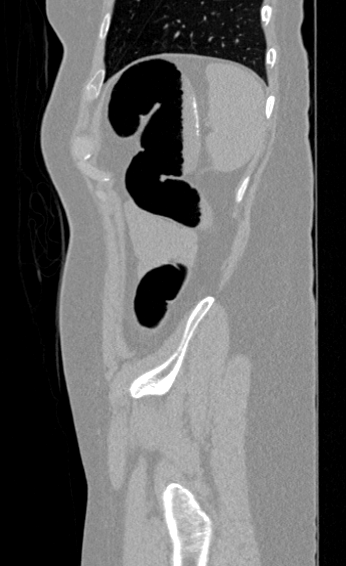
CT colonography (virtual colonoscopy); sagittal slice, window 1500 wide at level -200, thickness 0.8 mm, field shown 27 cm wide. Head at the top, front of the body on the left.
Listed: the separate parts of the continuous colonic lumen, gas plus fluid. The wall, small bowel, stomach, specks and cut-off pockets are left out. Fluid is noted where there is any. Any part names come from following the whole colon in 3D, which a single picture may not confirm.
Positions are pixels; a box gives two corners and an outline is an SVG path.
The fluid lies against the posterior wall of the bowel, so the patient is supine.
The plane lies 11 cm left of the midline. Colon lumen: 2 pieces.
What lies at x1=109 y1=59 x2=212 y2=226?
Descending colon running into the splenic flexure, 4.4 cm wide, 15% of it is fluid, not tagged, about 30 HU, up to 16 mm deep, fluid at x1=180 y1=81 x2=200 y2=166 and x1=197 y1=198 x2=212 y2=225.
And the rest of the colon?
Descending colon near the sigmoid colon, outline M164 265H171L178 270L181 265L185 273L175 296L164 301L166 304L162 316L154 325L148 327L139 321L135 311L137 289L142 278L149 271Z, 2.6 cm wide.